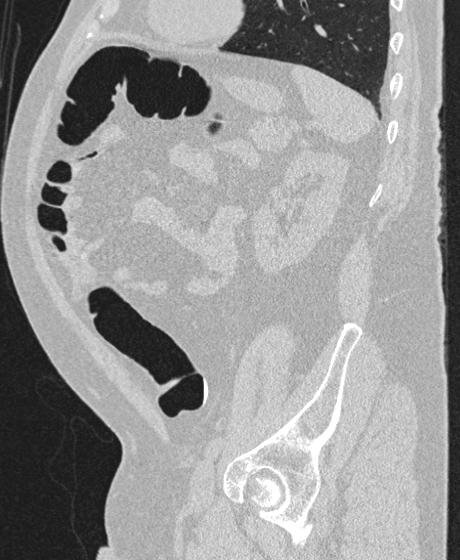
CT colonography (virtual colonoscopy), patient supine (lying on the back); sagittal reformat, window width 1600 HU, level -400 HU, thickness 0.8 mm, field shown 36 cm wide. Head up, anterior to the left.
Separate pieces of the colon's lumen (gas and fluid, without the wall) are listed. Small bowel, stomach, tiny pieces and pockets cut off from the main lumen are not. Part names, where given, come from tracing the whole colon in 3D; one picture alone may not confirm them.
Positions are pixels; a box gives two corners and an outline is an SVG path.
The plane lies 7 cm left of the midline. 2 separate pieces of colon lumen.
1. Stretch from the descending colon to the transverse colon: outline M106 47L138 49L147 53L148 62L155 58L172 61L178 66V78L183 67L194 70L209 89L204 108L197 114L186 115L184 105L172 118H161L158 112L143 116L128 99V80L124 75L121 83L114 86L115 93L110 96L113 106L106 117L80 142H65L58 133L59 126L64 125L61 114L67 101L76 104L67 89L85 62Z; 4.0 cm wide; gas-filled, no fluid.
2. Sigmoid colon: outline M101 288L114 292L185 354L193 369L188 375L198 374L207 383L203 404L195 409H181L174 416L163 411L159 398L188 376L159 383L148 369L97 330L94 319L98 313L90 310L89 296Z; 3.2 cm wide; under 5% fluid, tagged (750 HU), up to 5 mm deep, fluid at x1=201 y1=382 x2=207 y2=404.